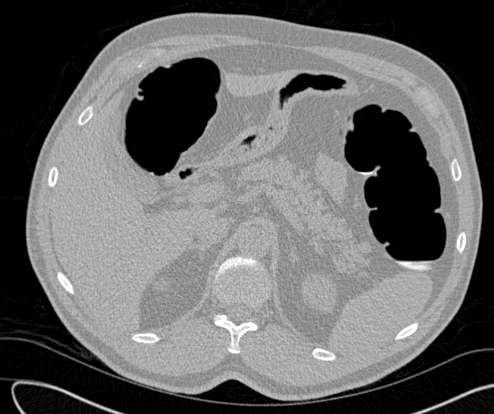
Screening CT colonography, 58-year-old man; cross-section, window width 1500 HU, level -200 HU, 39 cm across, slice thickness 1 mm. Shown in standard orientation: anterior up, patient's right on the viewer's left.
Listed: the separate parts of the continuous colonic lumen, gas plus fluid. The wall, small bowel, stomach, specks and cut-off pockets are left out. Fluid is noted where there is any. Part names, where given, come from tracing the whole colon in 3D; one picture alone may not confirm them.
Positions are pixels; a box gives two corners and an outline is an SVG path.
Patient supine: fluid settles along the back wall.
The slice lies about 14 cm above the iliac crests. Colon lumen: 2 pieces.
Hepatic flexure, on the patient's right, at x1=125 y1=58 x2=219 y2=174: 5.4 cm wide. Descending colon running into the splenic flexure, on the patient's left, at outline M369 105L378 106L381 113L391 110L406 118L410 124L407 130L418 136L427 165L436 176L439 206L433 212L442 218L445 239L430 268L398 264L386 249L390 243L381 242L370 224V212L378 207L368 205L364 186L370 177L378 175L381 166L357 170L345 156L347 134L355 128L354 113Z: 5.1 cm wide, under 5% fluid, contrast-tagged, about 330 HU, up to 9 mm deep, fluid at x1=396 y1=259 x2=435 y2=269.